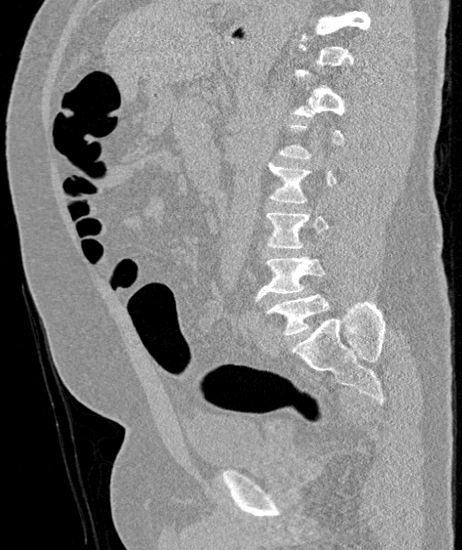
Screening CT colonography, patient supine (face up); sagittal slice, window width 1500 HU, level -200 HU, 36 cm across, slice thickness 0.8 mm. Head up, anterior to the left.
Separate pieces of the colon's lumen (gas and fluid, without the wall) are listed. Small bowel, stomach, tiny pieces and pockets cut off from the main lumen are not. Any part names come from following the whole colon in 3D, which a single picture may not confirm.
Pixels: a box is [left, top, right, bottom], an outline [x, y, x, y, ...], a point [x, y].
The plane lies 2 cm left of the midline. 3 separate pieces of colon lumen.
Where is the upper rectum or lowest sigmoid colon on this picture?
Outline [227, 365, 251, 368, 287, 380, 298, 392, 314, 400, 316, 416, 314, 419, 307, 418, 291, 404, 253, 412, 223, 408, 210, 402, 205, 397, 202, 383, 208, 374], 3.4 cm wide, filled with gas.
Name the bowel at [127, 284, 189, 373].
Sigmoid colon, 3.5 cm wide, gas-filled, no fluid.
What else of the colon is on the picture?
Transverse colon, outline [94, 72, 110, 77, 119, 93, 118, 107, 106, 114, 108, 118, 116, 117, 114, 127, 102, 136, 89, 132, 82, 136, 87, 145, 93, 142, 99, 145, 100, 152, 93, 162, 101, 162, 105, 170, 94, 177, 56, 148, 53, 135, 59, 113, 65, 118, 74, 115, 73, 110, 62, 107, 65, 94], 3.3 cm wide, gas only.